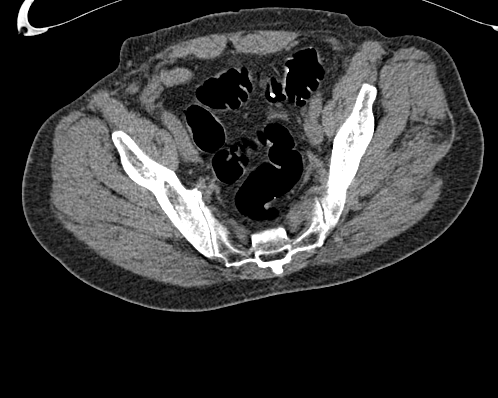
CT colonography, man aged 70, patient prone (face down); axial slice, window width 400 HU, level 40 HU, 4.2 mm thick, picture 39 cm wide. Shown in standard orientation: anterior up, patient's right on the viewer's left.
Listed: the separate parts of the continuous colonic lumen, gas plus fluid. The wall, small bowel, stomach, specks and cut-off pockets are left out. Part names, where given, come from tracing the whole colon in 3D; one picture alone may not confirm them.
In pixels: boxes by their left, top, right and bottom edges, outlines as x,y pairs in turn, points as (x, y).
Level: about 10 cm below the iliac crests. Colon lumen: 5 pieces.
1. Sigmoid colon, on the patient's right: (l=187, t=107, r=223, b=149); 2.1 cm wide; gas-filled, no fluid.
2. Sigmoid colon, near the midline: outline (230,70,234,70,244,79,245,77,249,82,249,84,244,79,243,83,240,81,237,84,237,87,246,96,243,98,237,94,235,98,238,105,234,107,225,99,222,102,222,107,215,107,203,102,198,97,198,90,201,88,203,91,206,91,208,88,205,83,207,81,210,79,218,81,223,75,227,75); 1.7 cm wide; no fluid.
3. Sigmoid colon, near the midline: outline (219,153,224,153,221,160,223,164,229,164,235,161,241,170,237,177,231,181,223,180,218,176,213,161); 1.4 cm wide; gas-filled, no fluid.
4. Sigmoid colon near the rectum, near the midline: outline (273,126,283,128,290,137,292,146,289,150,299,156,300,169,296,179,283,191,266,200,261,206,262,213,255,215,239,207,237,196,246,181,260,167,270,165,278,171,282,170,282,165,273,161,270,156,275,142,266,132); 2.3 cm wide; gas only.
5. Sigmoid colon, on the patient's left: outline (311,49,315,53,315,61,320,67,321,76,319,77,316,75,314,77,316,83,313,87,306,83,304,85,307,94,305,96,299,96,299,101,304,102,299,104,297,103,298,95,293,91,292,96,288,89,287,78,290,71,288,62,294,60,295,56,301,52); 2.1 cm wide; gas only.